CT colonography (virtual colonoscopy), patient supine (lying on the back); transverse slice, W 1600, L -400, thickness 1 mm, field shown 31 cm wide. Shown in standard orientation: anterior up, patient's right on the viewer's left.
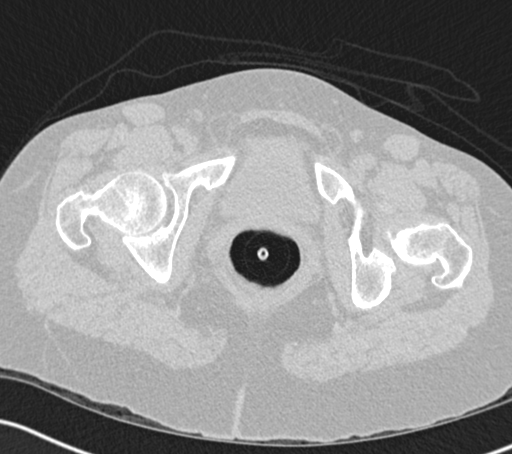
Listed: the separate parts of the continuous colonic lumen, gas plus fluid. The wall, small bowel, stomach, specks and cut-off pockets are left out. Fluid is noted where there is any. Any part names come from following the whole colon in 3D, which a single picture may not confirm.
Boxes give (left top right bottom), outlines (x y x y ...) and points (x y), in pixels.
Level: about 15 cm below the iliac crests. Colon lumen: one piece.
1. Rectum, near the midline: (230 231 299 285); 3.0 cm wide.